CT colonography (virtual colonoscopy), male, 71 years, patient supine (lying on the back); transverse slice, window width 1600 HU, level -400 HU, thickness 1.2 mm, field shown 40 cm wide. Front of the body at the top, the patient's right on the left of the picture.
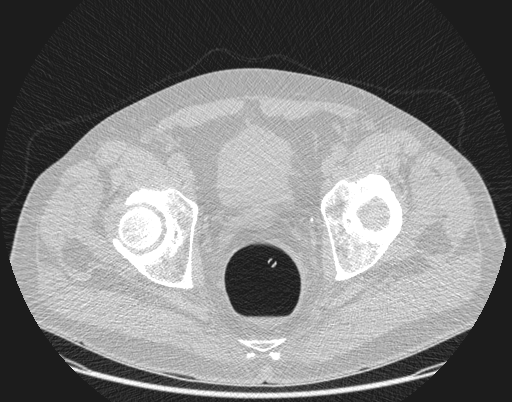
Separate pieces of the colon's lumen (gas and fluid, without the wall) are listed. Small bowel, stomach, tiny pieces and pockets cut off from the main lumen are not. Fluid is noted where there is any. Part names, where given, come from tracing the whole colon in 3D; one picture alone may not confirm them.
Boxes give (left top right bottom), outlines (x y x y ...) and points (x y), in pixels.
Level: about 14 cm below the top of the iliac crests. The open lumen of the colon shows in one place.
1. Rectum, near the midline: (225 245 299 315); 5.4 cm wide.